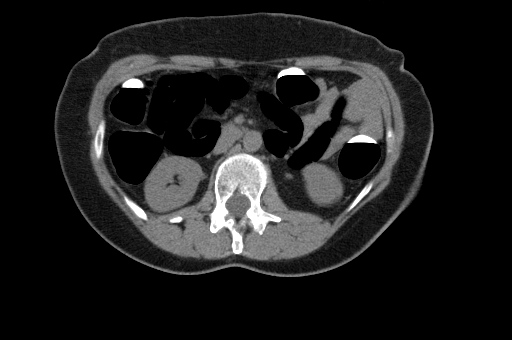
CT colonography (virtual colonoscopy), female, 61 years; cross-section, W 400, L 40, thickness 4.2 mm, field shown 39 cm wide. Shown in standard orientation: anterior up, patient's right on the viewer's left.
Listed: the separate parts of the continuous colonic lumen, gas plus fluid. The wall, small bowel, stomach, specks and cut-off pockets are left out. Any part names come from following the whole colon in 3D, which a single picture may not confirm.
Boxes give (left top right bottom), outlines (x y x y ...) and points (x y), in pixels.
The fluid lies against the front wall of the bowel, so the patient is prone (face down).
Level: about 9 cm above the top of the iliac crests. 4 separate pieces of colon lumen.
| Part | Side | Place | Width | Content |
| --- | --- | --- | --- | --- |
| ascending colon | on the patient's right | (110 132 156 182) | 3.2 cm | gas-filled, no fluid |
| transverse colon near the hepatic flexure | on the patient's right | (112 80 144 122) | 2.1 cm | 15% of it is fluid, contrast-tagged, about 1450 HU, up to 8 mm deep, fluid at (123 80 140 90) |
| transverse colon | on the patient's left | (278 69 313 105) | 2.4 cm | fluid fills about 15%, contrast-tagged, about 1140 HU, up to 8 mm deep, fluid at (279 69 303 78) |
| descending colon | on the patient's left | (340 136 378 177) | 2.6 cm | fluid fills about 15%, tagged (1070 HU), up to 7 mm deep, fluid at (348 136 375 144) |